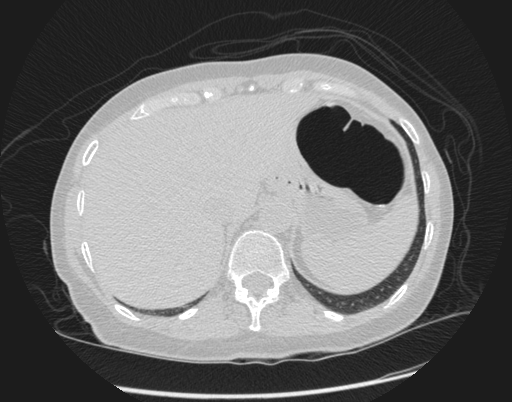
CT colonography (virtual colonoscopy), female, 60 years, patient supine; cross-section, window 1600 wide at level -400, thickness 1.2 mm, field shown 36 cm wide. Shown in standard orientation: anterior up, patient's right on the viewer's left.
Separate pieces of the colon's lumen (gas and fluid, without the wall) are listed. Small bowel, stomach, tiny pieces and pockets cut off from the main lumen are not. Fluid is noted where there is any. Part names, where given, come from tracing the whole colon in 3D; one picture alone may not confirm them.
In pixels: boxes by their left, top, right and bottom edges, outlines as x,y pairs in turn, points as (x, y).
Height: about 16 cm above the top of the iliac crests. One piece of colon lumen.
1. Splenic flexure running into the transverse colon, on the patient's left: (l=297, t=106, r=402, b=203); 4.3 cm wide.